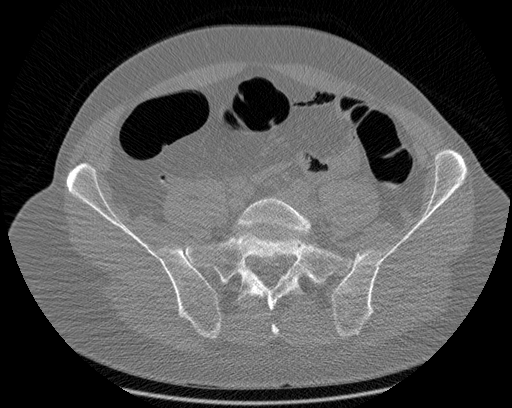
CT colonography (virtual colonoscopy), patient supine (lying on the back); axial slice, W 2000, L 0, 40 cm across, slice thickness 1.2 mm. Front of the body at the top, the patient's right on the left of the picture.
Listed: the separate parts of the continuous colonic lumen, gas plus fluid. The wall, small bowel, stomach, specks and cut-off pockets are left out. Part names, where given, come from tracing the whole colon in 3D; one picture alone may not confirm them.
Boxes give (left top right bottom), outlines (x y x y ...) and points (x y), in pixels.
Level: about 6 cm below the top of the iliac crests. The open lumen of the colon shows in 5 places.
Colonic loop, on the patient's right, at outline (186 92 199 97 200 93 207 102 207 117 196 130 168 144 162 143 158 153 148 158 137 158 125 151 120 131 137 106 152 99): 3.5 cm wide, filled with gas. Colonic loop, on the patient's right, at (225 112 236 124): 0.5 cm wide, gas only. Colonic loop, near the midline, at (233 78 288 130): 2.8 cm wide, filled with gas. Colonic loop, on the patient's left, at (351 106 367 121): 0.7 cm wide, gas-filled, no fluid. Colonic loop, on the patient's left, at outline (372 111 377 111 390 119 400 144 379 157 392 158 405 150 408 159 411 158 411 166 401 182 393 181 393 178 379 179 371 168 357 128): 2.8 cm wide, filled with gas.